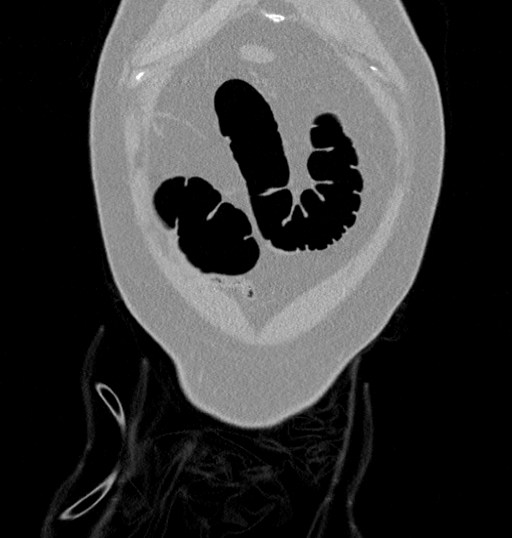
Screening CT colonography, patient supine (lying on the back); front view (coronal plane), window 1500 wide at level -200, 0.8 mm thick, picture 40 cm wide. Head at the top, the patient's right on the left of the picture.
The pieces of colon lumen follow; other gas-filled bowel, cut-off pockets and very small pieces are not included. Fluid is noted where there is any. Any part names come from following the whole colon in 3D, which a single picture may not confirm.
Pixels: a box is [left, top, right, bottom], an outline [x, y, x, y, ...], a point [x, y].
Colon lumen: 2 pieces.
1. Cecum, on the patient's right: outline [175, 177, 184, 178, 184, 187, 190, 178, 201, 178, 220, 195, 206, 215, 207, 221, 223, 203, 244, 213, 250, 233, 242, 239, 252, 238, 258, 248, 250, 269, 238, 274, 204, 272, 191, 262, 179, 245, 179, 218, 176, 216, 170, 226, 154, 201, 162, 183]; 4.1 cm wide.
2. Transverse colon, near the midline: outline [229, 80, 250, 85, 276, 123, 288, 177, 284, 186, 257, 195, 289, 191, 282, 226, 297, 205, 304, 218, 309, 215, 301, 202, 304, 191, 324, 202, 316, 185, 334, 182, 315, 179, 308, 169, 313, 152, 335, 148, 313, 145, 315, 120, 331, 115, 349, 139, 356, 164, 348, 166, 362, 181, 360, 191, 351, 192, 359, 204, 351, 211, 352, 224, 343, 224, 344, 232, 326, 247, 310, 249, 305, 243, 304, 249, 287, 250, 263, 236, 232, 140, 221, 132, 215, 109, 216, 92]; 4.0 cm wide.